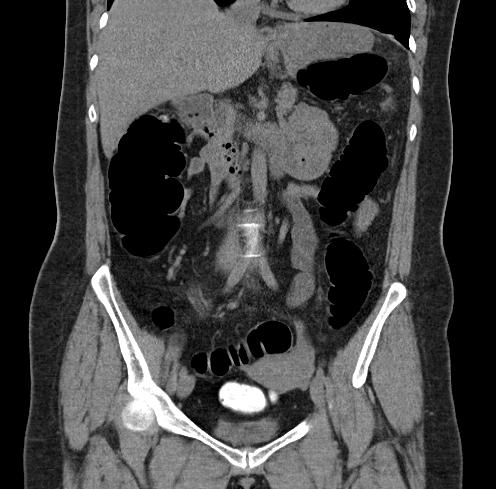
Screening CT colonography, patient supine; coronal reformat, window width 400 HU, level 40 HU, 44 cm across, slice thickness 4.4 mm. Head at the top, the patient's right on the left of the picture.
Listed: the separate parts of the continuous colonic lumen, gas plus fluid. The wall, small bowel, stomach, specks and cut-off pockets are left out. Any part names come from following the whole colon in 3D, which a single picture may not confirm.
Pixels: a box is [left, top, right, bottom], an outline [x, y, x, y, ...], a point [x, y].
Colon lumen: 10 pieces.
1. Ascending colon, on the patient's right: [109, 117, 183, 254]; 5.1 cm wide; no fluid.
2. Sigmoid colon, on the patient's right: [156, 309, 171, 322]; 1.2 cm wide; gas-filled, no fluid.
3. Sigmoid colon, on the patient's right: [197, 356, 205, 370]; 0.8 cm wide; no fluid.
4. Sigmoid colon, on the patient's right: [211, 351, 227, 373]; 1.4 cm wide; gas-filled, no fluid.
5. Sigmoid colon, near the midline: [219, 382, 276, 412]; 2.4 cm wide; fluid-filled, almost no gas, contrast-tagged, about 290 HU.
6. Sigmoid colon, near the midline: [250, 332, 259, 352]; 0.7 cm wide; gas only.
7. Sigmoid colon, near the midline: [258, 322, 289, 350]; 2.3 cm wide; gas only.
8. Splenic flexure running into the transverse colon, on the patient's left: [307, 55, 385, 97]; 3.0 cm wide; gas-filled, no fluid.
9. Descending colon, on the patient's left: outline [366, 122, 373, 122, 381, 131, 386, 163, 382, 169, 376, 168, 377, 176, 370, 176, 375, 178, 371, 189, 366, 193, 359, 191, 362, 198, 353, 202, 355, 207, 347, 208, 337, 222, 329, 222, 322, 211, 332, 208, 319, 200, 324, 181, 333, 177, 332, 168, 336, 162, 343, 160, 341, 156, 344, 157, 345, 149, 352, 145, 350, 140, 356, 130]; 3.1 cm wide; filled with gas.
10. Junction of the sigmoid and descending colon, on the patient's left: [327, 241, 371, 319]; 3.2 cm wide; filled with gas.